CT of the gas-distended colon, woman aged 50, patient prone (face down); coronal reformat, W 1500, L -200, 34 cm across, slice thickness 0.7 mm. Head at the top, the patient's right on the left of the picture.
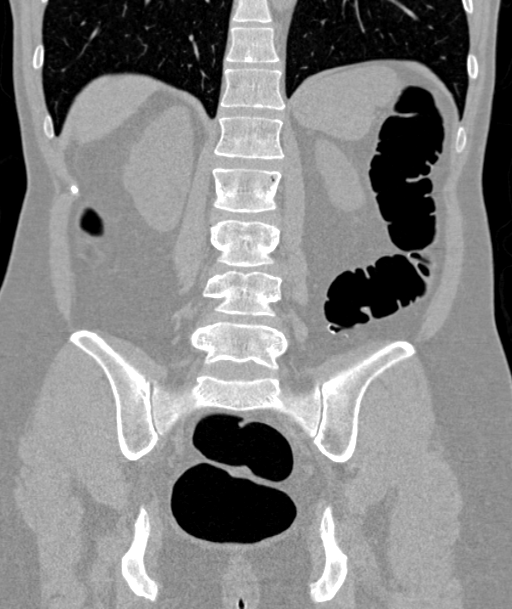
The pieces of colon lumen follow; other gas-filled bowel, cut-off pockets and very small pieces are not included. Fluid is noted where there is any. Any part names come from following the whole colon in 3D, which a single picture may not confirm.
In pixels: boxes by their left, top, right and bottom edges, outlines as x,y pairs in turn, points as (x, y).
The open lumen of the colon shows in 5 places.
Ascending colon near the right colic (hepatic) flexure, on the patient's right, at (l=82, t=210, r=100, b=234): 1.1 cm wide. Rectum at (l=171, t=463, r=295, b=542): 4.6 cm wide. Rectosigmoid region, near the midline, at (l=193, t=415, r=292, b=480): 3.0 cm wide. Descending colon, on the patient's left, at outline (394,255,404,256,412,265,424,284,421,294,409,299,405,305,397,298,397,309,379,317,372,314,369,305,361,305,359,310,368,319,351,326,327,319,328,291,338,276,346,271,355,274,360,269,369,280,367,267,375,267,379,259): 2.7 cm wide. Descending colon near the left colic (splenic) flexure, on the patient's left, at (l=369, t=86, r=443, b=249): 3.4 cm wide.